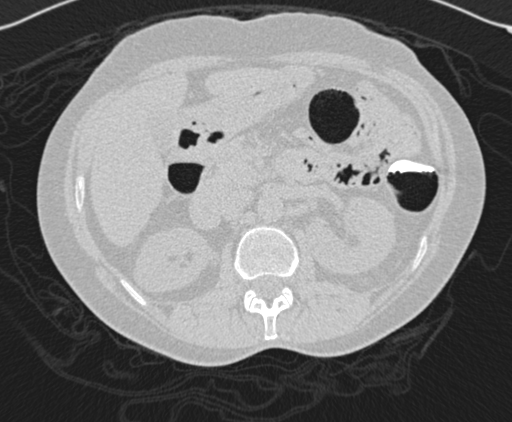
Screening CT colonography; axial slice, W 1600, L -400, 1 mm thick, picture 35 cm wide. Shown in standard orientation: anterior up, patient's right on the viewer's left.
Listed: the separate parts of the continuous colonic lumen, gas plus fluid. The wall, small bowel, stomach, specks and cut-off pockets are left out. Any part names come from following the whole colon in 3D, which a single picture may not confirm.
Pixels: a box is [left, top, right, bottom], an outline [x, y, x, y, ...], a point [x, y].
The fluid lies against the anterior wall of the bowel, so the patient is prone (face down).
The slice lies about 9 cm above the iliac crests. 2 separate pieces of colon lumen.
1. Transverse colon, on the patient's left: [309, 90, 358, 142]; 3.1 cm wide; filled with gas.
2. Descending colon, on the patient's left: [388, 160, 437, 210]; 2.5 cm wide; about 25% fluid, tagged (1030 HU), up to 10 mm deep, fluid at [389, 160, 433, 174].